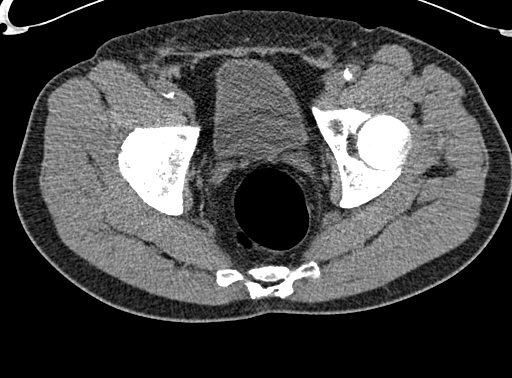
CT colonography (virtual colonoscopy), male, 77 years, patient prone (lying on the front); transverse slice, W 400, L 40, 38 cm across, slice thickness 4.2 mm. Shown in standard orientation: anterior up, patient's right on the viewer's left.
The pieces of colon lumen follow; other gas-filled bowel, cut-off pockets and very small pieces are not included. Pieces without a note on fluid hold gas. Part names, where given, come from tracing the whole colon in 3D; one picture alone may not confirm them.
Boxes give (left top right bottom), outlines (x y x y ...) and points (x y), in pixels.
Level: about 13 cm below the top of the iliac crests. Colon lumen: one piece.
Colonic loop, near the midline, at (237 172 307 248): 4.9 cm wide.